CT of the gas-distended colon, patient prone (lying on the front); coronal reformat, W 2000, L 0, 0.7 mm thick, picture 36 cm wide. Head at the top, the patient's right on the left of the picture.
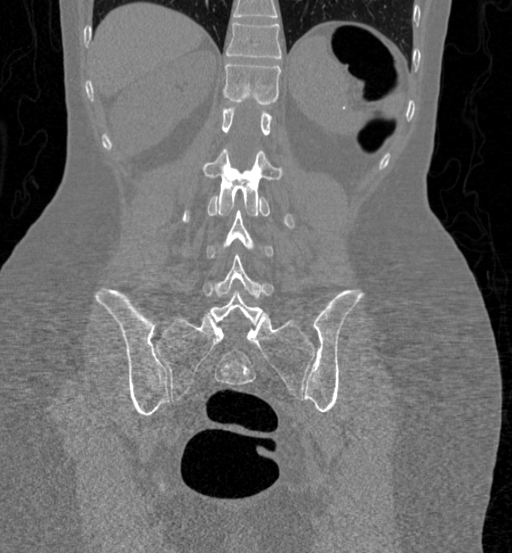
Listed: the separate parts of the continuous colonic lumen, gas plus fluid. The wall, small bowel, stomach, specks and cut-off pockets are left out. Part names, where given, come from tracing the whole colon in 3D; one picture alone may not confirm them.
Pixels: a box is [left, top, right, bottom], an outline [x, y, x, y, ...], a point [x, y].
The open lumen of the colon shows in 4 places.
1. Rectum: [181, 430, 278, 497]; 4.6 cm wide; filled with gas.
2. Upper rectum or lowest sigmoid colon, near the midline: [207, 390, 276, 431]; 2.2 cm wide; gas only.
3. Descending colon near the left colic (splenic) flexure, on the patient's left: outline [342, 26, 354, 26, 367, 31, 389, 52, 395, 80, 380, 97, 366, 98, 366, 81, 351, 73, 349, 64, 341, 62, 335, 54, 333, 34]; 2.9 cm wide; gas-filled, no fluid.
4. Descending colon, on the patient's left: [358, 121, 394, 150]; 1.6 cm wide; gas only.